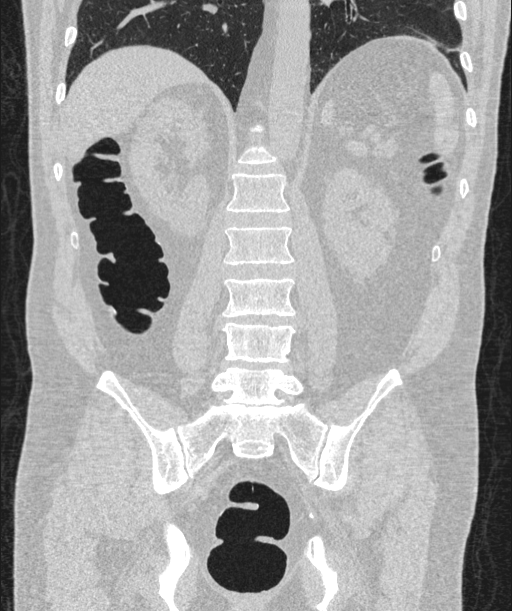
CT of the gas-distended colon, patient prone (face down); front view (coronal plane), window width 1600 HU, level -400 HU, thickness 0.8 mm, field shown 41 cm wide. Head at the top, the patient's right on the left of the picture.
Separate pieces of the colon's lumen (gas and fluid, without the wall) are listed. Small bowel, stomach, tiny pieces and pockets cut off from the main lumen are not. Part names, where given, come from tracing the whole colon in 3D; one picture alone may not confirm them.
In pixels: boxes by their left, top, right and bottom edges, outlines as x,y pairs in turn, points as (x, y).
Colon lumen: 4 pieces.
1. Hepatic flexure running into the ascending colon, on the patient's right: outline (106,138,114,141,119,151,90,155,117,162,120,171,118,176,102,181,123,184,122,192,131,205,121,213,136,214,143,220,161,250,157,262,167,270,167,295,156,298,161,306,155,310,135,309,150,318,141,331,125,327,116,318,114,306,105,302,99,286,107,287,109,283,100,278,98,267,103,259,112,264,116,259,111,251,97,250,90,227,97,218,85,218,79,207,78,190,82,183,75,181,74,167,89,155,88,149); 4.3 cm wide; no fluid.
2. Rectum, near the midline: (l=208, t=482, r=288, b=591); 4.3 cm wide; gas only.
3. Descending colon, on the patient's left: (l=421, t=154, r=436, b=161); 0.5 cm wide; gas-filled, no fluid.
4. Descending colon, on the patient's left: (l=425, t=163, r=445, b=182); 1.1 cm wide; no fluid.